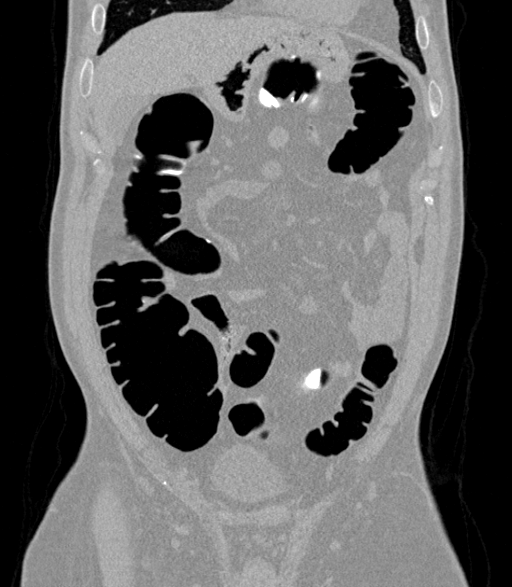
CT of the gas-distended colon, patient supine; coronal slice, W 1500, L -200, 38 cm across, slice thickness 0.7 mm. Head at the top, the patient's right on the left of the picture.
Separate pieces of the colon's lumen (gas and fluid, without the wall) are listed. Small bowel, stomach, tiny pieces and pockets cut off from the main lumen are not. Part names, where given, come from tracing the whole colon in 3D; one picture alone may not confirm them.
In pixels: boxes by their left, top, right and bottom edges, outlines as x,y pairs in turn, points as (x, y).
The open lumen of the colon shows in 8 places.
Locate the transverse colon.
Transverse colon running into the right colic (hepatic) flexure, on the patient's right, outline (175,94,198,99,212,117,205,147,199,150,202,139,188,140,188,155,182,158,186,169,175,176,179,180,176,192,180,201,177,226,198,238,211,240,219,257,213,270,192,274,166,265,140,239,130,238,124,204,127,187,133,185,132,173,140,171,140,159,145,157,136,144,140,122,144,115,152,113,157,100), 4.0 cm wide, a trace of fluid; near the midline, outline (296,58,299,59,300,64,308,64,314,70,315,84,308,92,302,90,307,96,303,98,300,94,293,100,291,98,297,93,295,89,292,89,285,97,274,97,279,103,278,106,263,105,259,100,259,92,265,87,269,70,274,62,277,64,280,60,293,62), 2.2 cm wide, about 15% fluid, contrast-tagged, about 1370 HU, fluid at (l=259, t=88, r=279, b=106); left colic (splenic) flexure running into the transverse colon, on the patient's left, outline (380,58,406,76,405,79,398,74,397,78,402,83,399,86,408,87,414,98,407,106,410,120,397,127,400,135,392,147,363,171,354,171,351,164,348,172,334,171,328,163,331,154,348,130,358,128,354,124,356,114,366,111,355,107,351,93,354,87,349,82,353,76,357,78,366,72,352,70,355,65), 3.3 cm wide, gas only.
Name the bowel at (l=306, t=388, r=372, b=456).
Sigmoid colon, 1.8 cm wide, gas only.
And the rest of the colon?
Stretch from the ascending colon to the cecum, on the patient's right, outline (141,261,155,264,161,276,139,280,160,282,163,290,142,295,136,311,170,295,188,313,177,334,201,334,215,355,217,377,206,395,221,393,216,429,190,450,170,444,167,433,153,433,147,418,159,404,145,415,136,412,123,394,130,379,118,384,112,374,111,367,121,361,108,361,107,351,116,343,102,345,101,331,121,321,98,323,98,309,116,302,95,303,94,283,115,281,97,274,113,263), 5.4 cm wide, gas only.
Sigmoid colon, near the midline, (l=229, t=404, r=263, b=434), 2.0 cm wide, gas-filled, no fluid.
Sigmoid colon, near the midline, outline (254,333,265,335,273,347,273,352,263,376,255,384,243,387,232,380,230,366,236,354,240,354,243,351,251,355,256,354,246,342,250,335), 2.4 cm wide, gas-filled, no fluid.
Sigmoid colon, on the patient's left, (l=362, t=345, r=396, b=387), 2.1 cm wide, no fluid.